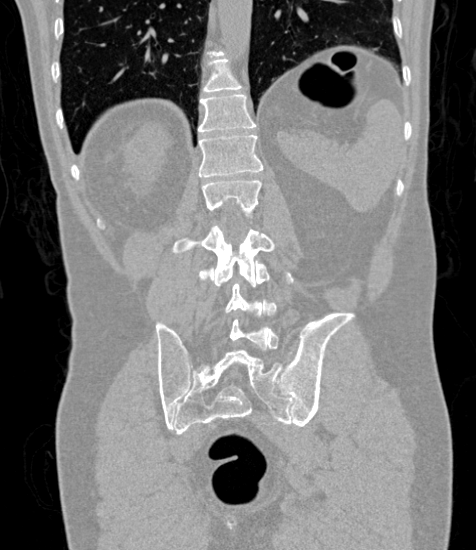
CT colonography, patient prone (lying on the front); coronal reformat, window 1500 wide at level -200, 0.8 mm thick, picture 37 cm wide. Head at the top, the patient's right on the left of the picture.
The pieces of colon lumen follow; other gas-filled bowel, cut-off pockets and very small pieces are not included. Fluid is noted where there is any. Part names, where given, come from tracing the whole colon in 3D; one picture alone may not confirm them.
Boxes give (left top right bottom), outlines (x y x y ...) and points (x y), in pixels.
The open lumen of the colon shows in 3 places.
1. Loop of colon, near the midline: (209 435 265 503); 3.3 cm wide.
2. Loop of colon, on the patient's left: (299 64 353 107); 2.7 cm wide.
3. Loop of colon, on the patient's left: (332 52 355 70); 1.4 cm wide.